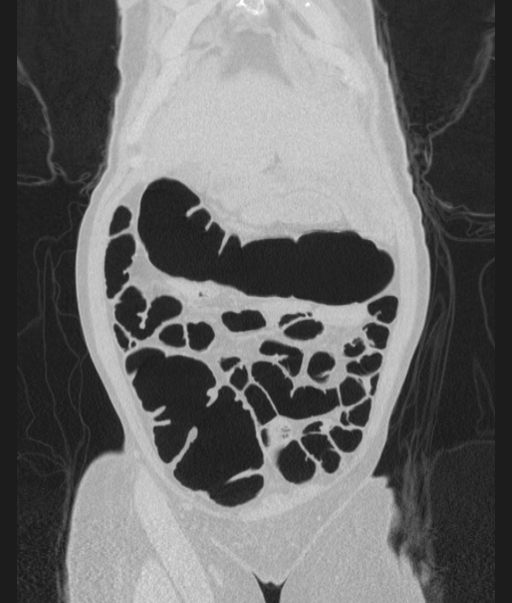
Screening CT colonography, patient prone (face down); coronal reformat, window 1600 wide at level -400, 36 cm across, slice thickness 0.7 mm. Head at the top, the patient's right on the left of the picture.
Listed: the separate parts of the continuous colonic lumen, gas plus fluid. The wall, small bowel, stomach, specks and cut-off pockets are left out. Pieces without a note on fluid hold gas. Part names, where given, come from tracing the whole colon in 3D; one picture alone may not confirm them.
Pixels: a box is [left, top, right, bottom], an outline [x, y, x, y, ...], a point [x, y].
2 separate pieces of colon lumen.
| Part | Side | Place | Width |
| --- | --- | --- | --- |
| colon | on the patient's right | outline [147, 348, 159, 350, 166, 358, 182, 356, 204, 364, 214, 379, 214, 385, 205, 391, 209, 397, 206, 407, 216, 401, 222, 387, 228, 387, 234, 393, 234, 401, 240, 400, 242, 409, 249, 412, 262, 462, 258, 468, 235, 473, 224, 483, 260, 476, 262, 485, 253, 496, 243, 502, 223, 504, 206, 489, 194, 489, 175, 476, 177, 464, 198, 435, 196, 426, 188, 430, 180, 450, 169, 461, 161, 458, 154, 427, 171, 423, 169, 418, 155, 419, 166, 406, 145, 409, 133, 384, 137, 370, 128, 371, 126, 366, 130, 355] | 4.2 cm |
| colon | across the midline | outline [159, 180, 176, 181, 198, 198, 198, 203, 184, 215, 188, 218, 202, 209, 209, 216, 204, 230, 212, 224, 218, 226, 223, 232, 219, 256, 230, 237, 236, 237, 242, 248, 266, 239, 297, 243, 305, 234, 315, 232, 352, 232, 372, 242, 390, 258, 391, 277, 380, 290, 360, 302, 327, 304, 292, 294, 247, 294, 229, 283, 170, 274, 150, 260, 138, 230, 142, 197, 149, 185] | 5.0 cm |